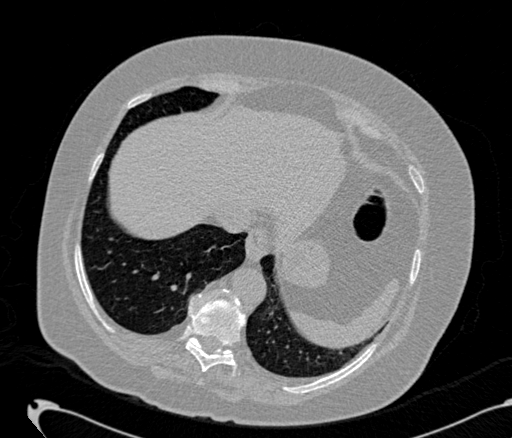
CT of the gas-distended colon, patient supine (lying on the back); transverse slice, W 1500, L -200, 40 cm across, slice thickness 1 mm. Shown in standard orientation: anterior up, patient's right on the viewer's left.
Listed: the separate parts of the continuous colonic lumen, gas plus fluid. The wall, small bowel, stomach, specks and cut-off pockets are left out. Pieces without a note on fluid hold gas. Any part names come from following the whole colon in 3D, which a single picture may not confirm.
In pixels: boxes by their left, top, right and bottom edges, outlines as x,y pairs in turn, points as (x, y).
Level: about 20 cm above the iliac crests. One piece of colon lumen.
1. Splenic flexure, on the patient's left: (l=354, t=196, r=384, b=240); 2.3 cm wide.